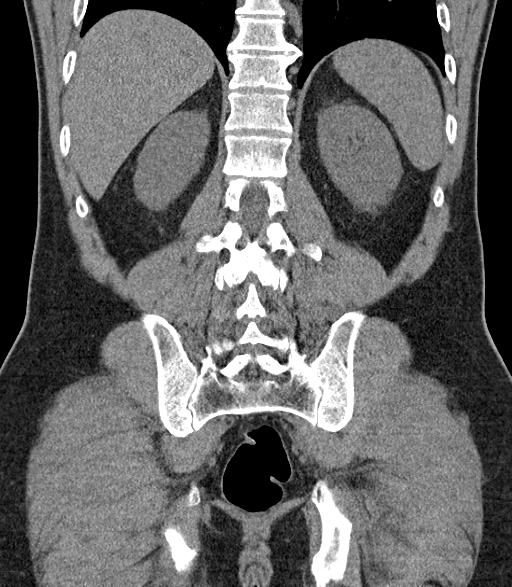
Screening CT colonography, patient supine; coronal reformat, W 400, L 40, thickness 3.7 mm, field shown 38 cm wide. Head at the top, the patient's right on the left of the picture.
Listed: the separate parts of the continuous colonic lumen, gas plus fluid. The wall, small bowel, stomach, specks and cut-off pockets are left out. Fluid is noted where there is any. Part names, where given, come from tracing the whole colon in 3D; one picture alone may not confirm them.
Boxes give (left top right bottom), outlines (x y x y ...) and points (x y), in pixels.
One piece of colon lumen.
1. Rectum, near the midline: (224 428 289 510); 3.3 cm wide.